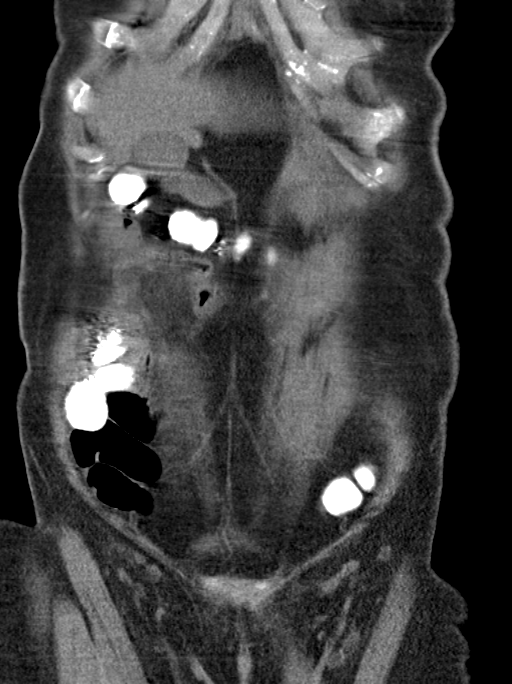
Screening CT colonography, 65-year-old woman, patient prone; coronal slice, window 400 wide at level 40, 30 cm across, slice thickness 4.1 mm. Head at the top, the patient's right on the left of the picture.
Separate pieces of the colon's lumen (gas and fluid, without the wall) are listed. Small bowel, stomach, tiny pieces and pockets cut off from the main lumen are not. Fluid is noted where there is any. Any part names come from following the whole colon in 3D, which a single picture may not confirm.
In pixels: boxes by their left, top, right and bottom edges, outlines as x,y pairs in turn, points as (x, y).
The open lumen of the colon shows in 3 places.
| Part | Side | Place | Width | Content |
| --- | --- | --- | --- | --- |
| transverse colon running into the hepatic flexure | on the patient's right | (l=111, t=175, r=143, b=202) | 1.6 cm | fluid-filled, almost no gas, contrast-tagged, about 1720 HU |
| transverse colon | on the patient's right | outline (182,212,192,214,201,223,207,223,208,221,213,223,217,233,213,238,213,241,209,242,205,247,197,247,193,242,177,238,171,231,169,221,177,213) | 1.6 cm | filled with fluid, contrast-tagged, about 1490 HU |
| sigmoid colon | on the patient's left | (l=325, t=481, r=359, b=511) | 1.6 cm | fluid-filled, almost no gas, contrast-tagged, about 860 HU |